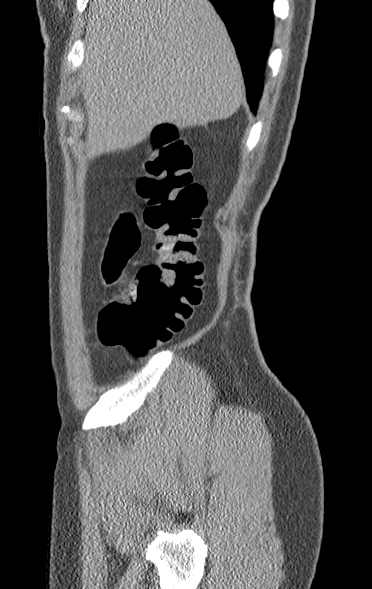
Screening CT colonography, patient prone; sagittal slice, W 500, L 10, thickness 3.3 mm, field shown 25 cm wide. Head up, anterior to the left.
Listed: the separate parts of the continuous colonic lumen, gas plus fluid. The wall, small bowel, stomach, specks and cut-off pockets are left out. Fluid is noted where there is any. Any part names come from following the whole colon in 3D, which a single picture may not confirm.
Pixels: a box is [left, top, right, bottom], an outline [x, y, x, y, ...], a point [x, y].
The plane lies 10 cm right of the midline. 3 separate pieces of colon lumen.
Cecum near the ascending colon at outline [179, 263, 185, 266, 199, 263, 202, 269, 191, 275, 193, 281, 201, 282, 190, 284, 192, 289, 199, 290, 197, 303, 192, 303, 183, 293, 178, 295, 179, 303, 189, 308, 185, 313, 172, 312, 181, 327, 174, 329, 164, 325, 162, 328, 170, 335, 165, 340, 155, 336, 153, 345, 142, 353, 122, 342, 104, 342, 99, 333, 101, 313, 106, 308, 131, 307, 137, 303, 140, 271, 156, 267, 157, 282, 168, 290, 175, 286, 178, 273, 175, 268, 164, 265]: 2.7 cm wide. Hepatic flexure running into the ascending colon at outline [179, 141, 181, 147, 189, 149, 190, 164, 171, 169, 169, 174, 179, 178, 188, 173, 191, 180, 168, 189, 165, 200, 176, 201, 184, 189, 194, 184, 203, 190, 204, 205, 198, 215, 187, 217, 190, 222, 199, 222, 189, 226, 195, 234, 187, 231, 167, 233, 171, 229, 168, 221, 156, 227, 146, 222, 145, 211, 160, 207, 163, 202, 159, 200, 150, 203, 151, 196, 139, 193, 137, 187, 142, 178, 155, 182, 165, 180, 169, 175, 166, 168, 156, 174, 147, 169, 147, 164, 154, 163, 161, 156, 162, 149]: 1.7 cm wide. Hepatic flexure at [153, 125, 176, 144]: 1.1 cm wide.